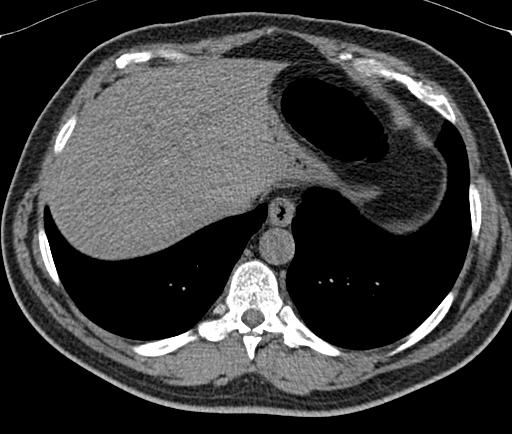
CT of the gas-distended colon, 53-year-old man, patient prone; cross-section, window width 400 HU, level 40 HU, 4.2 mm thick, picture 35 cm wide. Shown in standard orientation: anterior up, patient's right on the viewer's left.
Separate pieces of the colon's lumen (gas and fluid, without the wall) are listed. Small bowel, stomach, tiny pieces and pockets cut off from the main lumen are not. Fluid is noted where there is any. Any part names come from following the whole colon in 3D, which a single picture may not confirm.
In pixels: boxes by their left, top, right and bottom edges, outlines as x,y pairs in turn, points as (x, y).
Height: about 21 cm above the iliac crests. Colon lumen: one piece.
| Part | Side | Place | Width |
| --- | --- | --- | --- |
| left colic (splenic) flexure running into the transverse colon | on the patient's left | outline (305,80,320,82,346,94,379,126,381,132,364,156,349,159,335,156,310,140,287,118,284,95,295,82) | 4.0 cm |